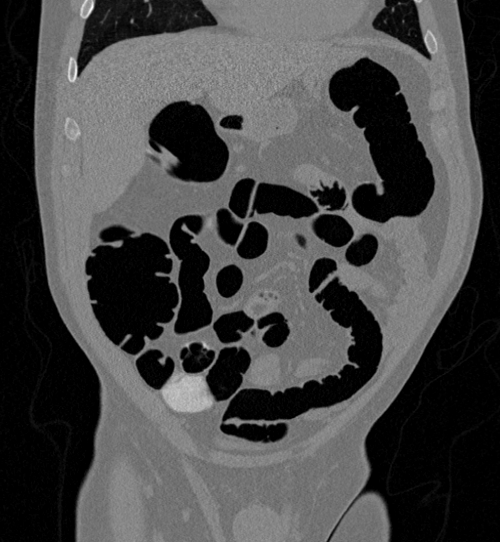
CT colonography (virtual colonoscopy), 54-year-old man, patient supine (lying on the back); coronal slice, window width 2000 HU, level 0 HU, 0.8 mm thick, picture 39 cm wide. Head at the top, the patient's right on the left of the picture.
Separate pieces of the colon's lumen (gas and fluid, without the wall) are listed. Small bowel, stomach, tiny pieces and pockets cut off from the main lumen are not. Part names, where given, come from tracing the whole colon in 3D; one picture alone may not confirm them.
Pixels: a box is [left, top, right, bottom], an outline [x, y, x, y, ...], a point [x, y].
Colon lumen: 3 pieces.
Cecum, on the patient's right, at [86, 226, 177, 354]: 5.3 cm wide, gas-filled, no fluid. Hepatic flexure, on the patient's right, at [149, 101, 228, 180]: 4.1 cm wide, no fluid. Splenic flexure running into the transverse colon, on the patient's left, at outline [361, 58, 375, 62, 397, 81, 399, 89, 394, 94, 403, 96, 408, 123, 413, 125, 431, 166, 432, 193, 425, 207, 414, 215, 397, 214, 379, 221, 362, 215, 353, 205, 353, 194, 360, 185, 373, 184, 377, 196, 385, 192, 384, 180, 364, 133, 366, 127, 358, 126, 354, 119, 360, 107, 357, 104, 341, 110, 330, 96, 333, 76]: 3.9 cm wide, filled with gas.